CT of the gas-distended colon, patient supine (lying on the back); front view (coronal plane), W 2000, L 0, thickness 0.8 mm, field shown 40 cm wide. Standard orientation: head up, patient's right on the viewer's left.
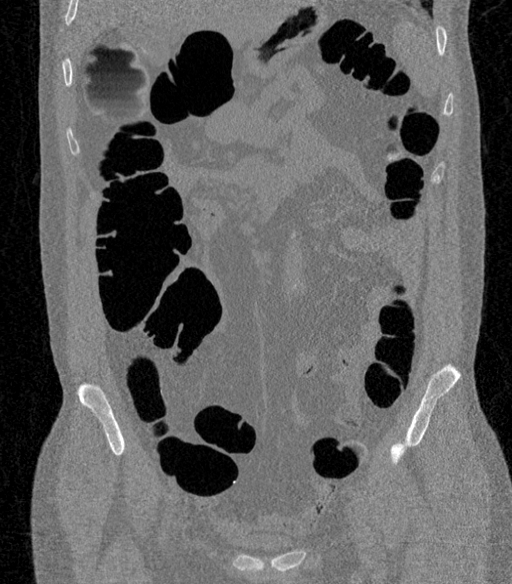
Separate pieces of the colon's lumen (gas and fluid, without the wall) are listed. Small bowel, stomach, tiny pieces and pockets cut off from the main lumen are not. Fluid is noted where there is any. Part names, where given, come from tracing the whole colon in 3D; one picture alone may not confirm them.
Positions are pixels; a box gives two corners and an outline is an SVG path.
The open lumen of the colon shows in 14 places.
1. Colon, on the patient's right: x1=81 y1=50 x2=147 y2=116; 4.3 cm wide; both gas and fluid.
2. Colon, on the patient's right: x1=96 y1=172 x2=190 y2=330; 4.9 cm wide.
3. Colon, on the patient's right: outline M144 122L153 126V134L132 132L128 136L132 139L156 140L162 150L160 164L155 168L135 169L133 173L127 175L115 171L113 173L117 177L106 179L101 174L100 168L107 158L105 154L109 150L110 142L117 133L126 132L122 127Z; 2.7 cm wide.
4. Colon, on the patient's right: x1=128 y1=359 x2=164 y2=421; 2.3 cm wide.
5. Colon, on the patient's right: outline M190 267L200 270L211 284L221 313L213 328L185 360L179 362L174 358L182 351L178 345L184 326L182 322L177 325L173 342L168 347L155 344L156 335H149L150 331L144 329L167 288Z; 3.8 cm wide.
6. Colon, on the patient's right: x1=151 y1=31 x2=233 y2=123; 4.3 cm wide.
7. Colon, on the patient's right: x1=158 y1=437 x2=237 y2=495; 3.8 cm wide.
8. Colon, on the patient's right: x1=195 y1=406 x2=255 y2=452; 2.8 cm wide.
9. Colon, on the patient's left: x1=313 y1=439 x2=357 y2=477; 2.3 cm wide.
10. Colon, on the patient's left: outline M344 19L364 29L355 41L370 33L372 41L367 45L368 48L374 44L383 45L384 56L394 61L392 72L385 82L387 85L397 74L403 73L409 81L405 92L385 93L384 84L376 89L368 87L370 75L366 74L361 80L355 78L353 67L344 73L340 67L346 56L344 53L333 63L323 58L319 41L330 28Z; 2.3 cm wide.
11. Colon, on the patient's left: x1=365 y1=363 x2=399 y2=407; 2.3 cm wide.
12. Colon, on the patient's left: outline M396 300L407 305L413 318V327L410 331L414 337L411 341L413 346L405 387L401 376L392 369L389 363L380 358L378 360L375 353L377 343L382 337L392 339L397 336L394 333H383L380 323V312L383 307L404 306L394 303Z; 2.2 cm wide.
13. Colon, on the patient's left: x1=385 y1=159 x2=422 y2=218; 2.6 cm wide.
14. Colon, on the patient's left: x1=401 y1=113 x2=438 y2=155; 2.8 cm wide.